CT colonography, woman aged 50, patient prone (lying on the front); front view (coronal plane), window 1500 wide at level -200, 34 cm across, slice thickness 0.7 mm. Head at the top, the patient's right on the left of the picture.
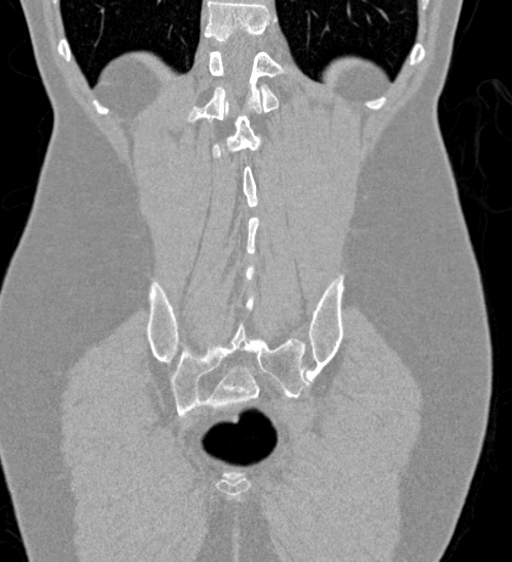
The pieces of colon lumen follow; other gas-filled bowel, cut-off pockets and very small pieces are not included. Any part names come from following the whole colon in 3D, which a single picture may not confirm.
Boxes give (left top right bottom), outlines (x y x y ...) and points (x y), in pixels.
Colon lumen: one piece.
1. Rectum near the sigmoid colon, near the midline: (203 410 275 465); 2.8 cm wide; gas-filled, no fluid.